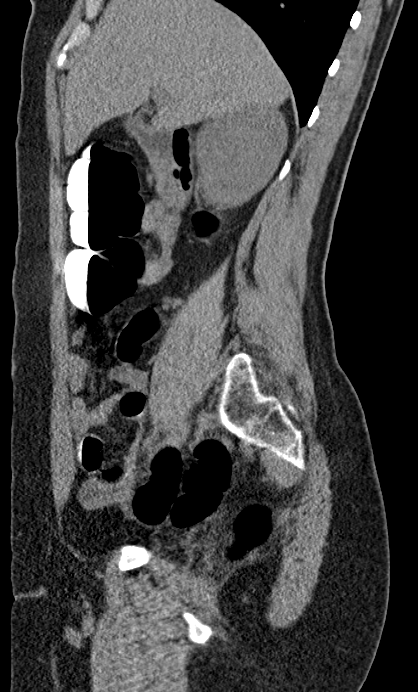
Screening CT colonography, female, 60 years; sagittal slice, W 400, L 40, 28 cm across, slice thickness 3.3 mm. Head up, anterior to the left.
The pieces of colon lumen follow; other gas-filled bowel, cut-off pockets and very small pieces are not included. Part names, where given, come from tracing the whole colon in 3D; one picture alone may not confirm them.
Positions are pixels; a box gives two corners and an outline is an SVG path.
Position: prone (face down), as the fluid layers on the front side.
The plane lies 5 cm right of the midline. Colon lumen: 3 pieces.
| Part | Place | Width | Content |
| --- | --- | --- | --- |
| colon | x1=65 y1=147 x2=142 y2=312 | 3.6 cm | 35% of it is fluid, tagged (760 HU), up to 19 mm deep, fluid at x1=65 y1=147 x2=93 y2=312 |
| colon | x1=196 y1=215 x2=212 y2=229 | 0.9 cm | filled with gas |
| colon | x1=239 y1=511 x2=265 y2=539 | 1.6 cm | no fluid |